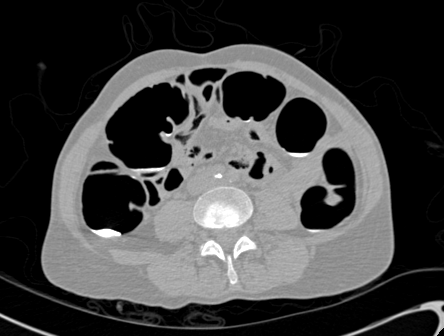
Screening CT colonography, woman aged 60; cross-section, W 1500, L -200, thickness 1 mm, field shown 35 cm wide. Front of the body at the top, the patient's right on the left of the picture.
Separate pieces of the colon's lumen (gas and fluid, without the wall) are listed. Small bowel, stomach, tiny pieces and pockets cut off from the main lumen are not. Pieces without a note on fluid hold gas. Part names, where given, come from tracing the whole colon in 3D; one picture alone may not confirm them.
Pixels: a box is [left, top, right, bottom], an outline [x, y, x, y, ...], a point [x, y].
The fluid lies against the posterior wall of the bowel, so the patient is supine (lying on the back).
Height: about 2 cm above the top of the iliac crests. 6 separate pieces of colon lumen.
1. Ascending colon, on the patient's right: [82, 174, 145, 236]; 3.6 cm wide; about 5% fluid, tagged (1720 HU), up to 8 mm deep, fluid at [92, 227, 120, 236].
2. Ascending colon, on the patient's right: [92, 162, 116, 170]; 0.6 cm wide.
3. Transverse colon, on the patient's right: [106, 83, 188, 167]; 3.8 cm wide; gas-filled; some tagged residue lies along the wall.
4. Transverse colon, near the midline: [223, 72, 285, 120]; 3.5 cm wide.
5. Transverse colon, on the patient's left: [276, 98, 325, 156]; 3.6 cm wide; 5% of it is fluid, tagged (790 HU), up to 4 mm deep, fluid at [288, 152, 307, 156].
6. Descending colon, on the patient's left: outline [331, 149, 340, 149, 351, 162, 353, 207, 347, 215, 330, 227, 306, 227, 301, 220, 301, 200, 308, 189, 322, 187, 326, 192, 322, 201, 332, 207, 343, 200, 335, 189, 344, 188, 346, 185, 329, 182, 323, 166, 324, 155]; 2.2 cm wide.